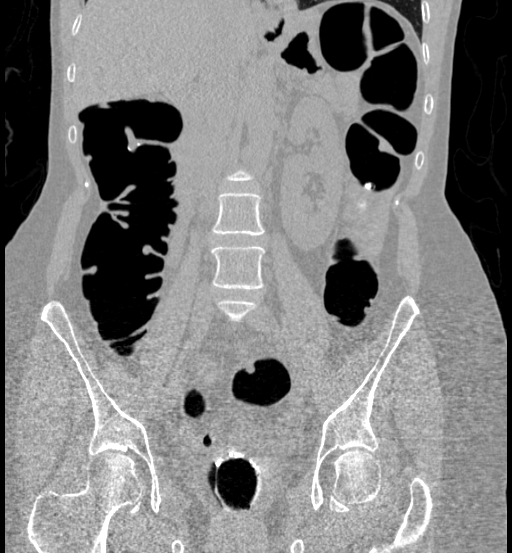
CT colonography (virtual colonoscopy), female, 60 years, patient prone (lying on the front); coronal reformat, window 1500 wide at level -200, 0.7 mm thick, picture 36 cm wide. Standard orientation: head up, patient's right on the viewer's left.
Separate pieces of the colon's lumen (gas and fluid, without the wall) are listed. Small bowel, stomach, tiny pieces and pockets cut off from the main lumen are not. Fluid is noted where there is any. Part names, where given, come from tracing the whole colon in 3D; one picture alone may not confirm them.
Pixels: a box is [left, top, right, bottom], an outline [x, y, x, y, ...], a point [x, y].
The open lumen of the colon shows in 11 places.
1. Hepatic flexure running into the ascending colon, on the patient's right: [79, 100, 181, 339]; 4.1 cm wide.
2. Ascending colon near the cecum, on the patient's right: [111, 330, 145, 354]; 0.5 cm wide.
3. Cecum, on the patient's right: [185, 390, 203, 415]; 1.2 cm wide.
4. Rectum, near the midline: [214, 453, 255, 508]; 2.6 cm wide; 5% of it is fluid, tagged (960 HU), fluid at [230, 453, 243, 456] and [214, 459, 224, 464].
5. Sigmoid colon, near the midline: [233, 360, 289, 404]; 2.6 cm wide.
6. Left colic (splenic) flexure, on the patient's left: [320, 3, 365, 71]; 3.0 cm wide.
7. Descending colon near the sigmoid colon, on the patient's left: outline [341, 240, 348, 241, 353, 261, 365, 261, 369, 265, 377, 282, 375, 294, 368, 298, 369, 305, 363, 307, 364, 315, 356, 324, 342, 323, 341, 317, 328, 312, 325, 306, 326, 274, 330, 266, 340, 261, 335, 256]; 3.3 cm wide.
8. Descending colon, on the patient's left: outline [353, 124, 363, 127, 378, 141, 377, 149, 380, 152, 398, 159, 399, 170, 390, 186, 376, 189, 375, 183, 372, 181, 362, 183, 353, 173, 346, 149, 347, 133]; 2.5 cm wide.
9. Left colic (splenic) flexure running into the transverse colon, on the patient's left: [361, 43, 416, 109]; 3.4 cm wide.
10. Descending colon, on the patient's left: outline [374, 110, 382, 110, 383, 112, 397, 115, 414, 127, 416, 138, 410, 153, 399, 153, 386, 138, 363, 121, 362, 117]; 2.0 cm wide.
11. Left colic (splenic) flexure, on the patient's left: outline [373, 7, 383, 11, 395, 20, 403, 34, 402, 39, 388, 43, 379, 49, 375, 49, 370, 16, 370, 11]; 1.9 cm wide.